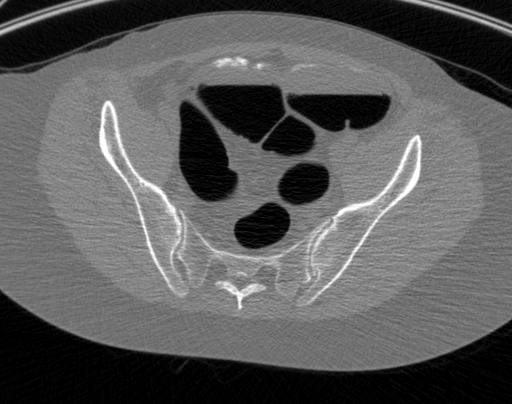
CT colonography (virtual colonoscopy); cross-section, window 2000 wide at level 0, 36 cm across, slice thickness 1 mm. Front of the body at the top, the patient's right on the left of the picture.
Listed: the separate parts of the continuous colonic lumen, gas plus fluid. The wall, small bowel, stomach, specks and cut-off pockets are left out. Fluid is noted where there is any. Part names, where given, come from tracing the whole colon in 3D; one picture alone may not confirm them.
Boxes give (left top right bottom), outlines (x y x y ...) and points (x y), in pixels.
Position: prone (lying on the front), as the fluid layers on the anterior side.
Height: about 7 cm below the iliac crests. 6 separate pieces of colon lumen.
1. Colon, on the patient's right: outline (183 103 196 109 207 120 224 148 227 157 227 165 224 166 235 173 236 179 231 191 224 194 226 196 215 197 215 200 204 199 192 189 182 171 180 162 184 159 180 158 180 140); 3.0 cm wide.
2. Colon, near the midline: outline (230 56 267 64 272 69 264 85 279 90 284 112 257 141 234 131 214 116 200 94 207 85 189 83 191 71); 4.3 cm wide; fluid fills about 40%, up to 22 mm deep, fluid at (188 56 272 86).
3. Colon, near the midline: (235 203 289 247); 2.4 cm wide.
4. Colon, near the midline: (263 116 313 154); 2.4 cm wide.
5. Colon, on the patient's left: (279 164 327 203); 2.5 cm wide.
6. Colon, on the patient's left: (288 66 390 130); 3.9 cm wide; 50% of it is fluid, not tagged, about 20 HU, up to 22 mm deep, fluid at (290 66 390 96).